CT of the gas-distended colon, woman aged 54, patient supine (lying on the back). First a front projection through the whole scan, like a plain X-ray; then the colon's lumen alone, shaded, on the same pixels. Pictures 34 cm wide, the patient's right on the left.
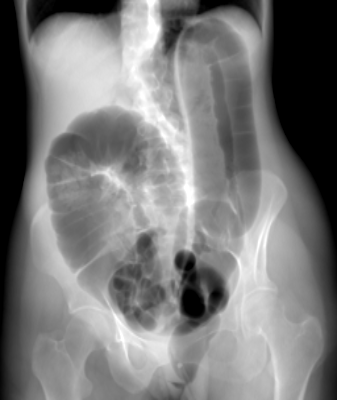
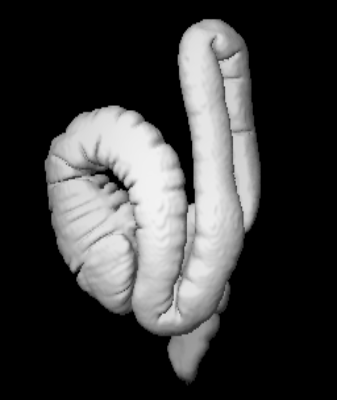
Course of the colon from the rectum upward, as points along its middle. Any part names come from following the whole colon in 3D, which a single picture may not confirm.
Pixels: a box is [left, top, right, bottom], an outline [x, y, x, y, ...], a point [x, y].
Rectum: [189, 375] -> [196, 335] -> [196, 313] -> [192, 297].
Rectosigmoid region: [192, 297] -> [185, 263] -> [184, 267].
Sigmoid colon: [184, 267] -> [192, 301] -> [193, 292] -> [215, 282] -> [218, 303] -> [206, 278] -> [185, 252] -> [197, 216].
Junction of the sigmoid and descending colon: [197, 216] -> [235, 223] -> [246, 190] -> [244, 170].
Descending colon: [244, 170] -> [237, 132] -> [232, 94] -> [227, 54].
Splenic flexure: [227, 54] -> [201, 34] -> [197, 68].
Transverse colon: [197, 68] -> [205, 106] -> [211, 146] -> [214, 186] -> [219, 225] -> [212, 262] -> [200, 298] -> [170, 319] -> [151, 297] -> [161, 260] -> [161, 222] -> [154, 183] -> [135, 150] -> [128, 142].
Hepatic flexure: [128, 142] -> [97, 137] -> [71, 158].
Ascending colon: [71, 158] -> [75, 194] -> [78, 201].
Upper cecum or lowest ascending colon: [78, 201] -> [98, 231].
Cecum: [98, 231] -> [114, 265].
The colon measures 147 cm along its middle. Lumen volume: 1,950 mL gas, 40 mL fluid. Most fluid lies in the ascending colon (20 mL). Widest in the upper cecum or lowest ascending colon, 5.9 cm. Above the iliac crests, the splenic flexure rises 13 cm and the hepatic flexure 3 cm. The transverse colon reaches down to 15 cm below the iliac crests.